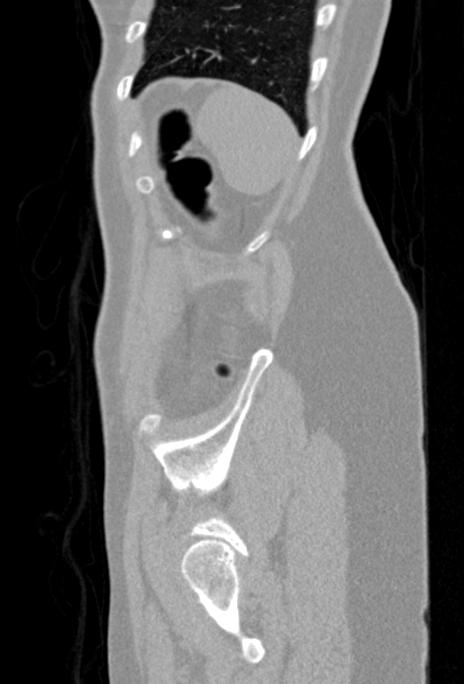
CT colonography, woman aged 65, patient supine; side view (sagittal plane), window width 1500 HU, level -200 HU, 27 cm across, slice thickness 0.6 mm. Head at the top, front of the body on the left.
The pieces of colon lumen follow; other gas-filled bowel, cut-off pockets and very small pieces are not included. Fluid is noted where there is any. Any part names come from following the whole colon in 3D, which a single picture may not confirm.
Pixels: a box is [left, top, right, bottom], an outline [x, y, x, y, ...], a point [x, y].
The plane lies 11 cm left of the midline. The open lumen of the colon shows in one place.
Descending colon near the splenic flexure at outline [174, 111, 185, 116, 189, 130, 188, 138, 179, 148, 173, 150, 175, 155, 169, 161, 197, 158, 206, 162, 210, 172, 210, 179, 203, 187, 206, 196, 201, 213, 193, 212, 176, 196, 162, 161, 160, 127, 163, 117]: 2.2 cm wide.